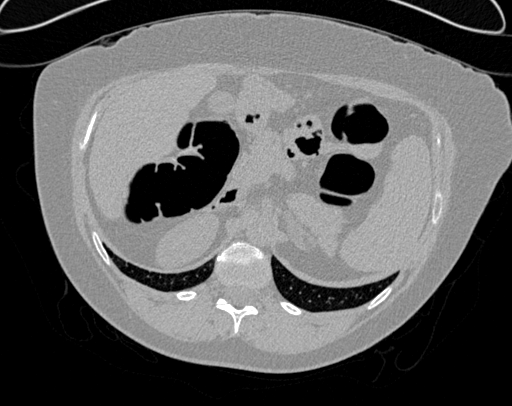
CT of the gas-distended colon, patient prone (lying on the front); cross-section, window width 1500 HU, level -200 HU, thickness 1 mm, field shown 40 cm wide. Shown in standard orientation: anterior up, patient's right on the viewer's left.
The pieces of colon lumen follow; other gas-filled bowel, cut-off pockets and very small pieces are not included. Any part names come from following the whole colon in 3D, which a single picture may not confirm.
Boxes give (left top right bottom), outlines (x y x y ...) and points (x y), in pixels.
The slice lies about 13 cm above the top of the iliac crests. Colon lumen: 5 pieces.
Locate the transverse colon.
Transverse colon running into the right colic (hepatic) flexure, on the patient's right, outline (200 122 227 124 237 139 238 151 222 186 199 208 190 207 182 214 165 216 161 203 155 201 157 215 149 220 140 217 139 222 130 220 126 213 130 186 144 166 154 164 155 173 160 164 166 163 172 164 174 171 177 166 185 170 179 157 205 158 198 151 203 145 193 145), 3.2 cm wide, no fluid; on the patient's right, (178 123 192 148), 0.9 cm wide, gas-filled, no fluid; on the patient's left, (332 105 387 143), 2.7 cm wide, gas-filled, no fluid.
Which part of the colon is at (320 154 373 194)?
Descending colon, 3.0 cm wide, gas only.
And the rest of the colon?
Descending colon, on the patient's left, (320 194 350 205), 0.6 cm wide, filled with gas.
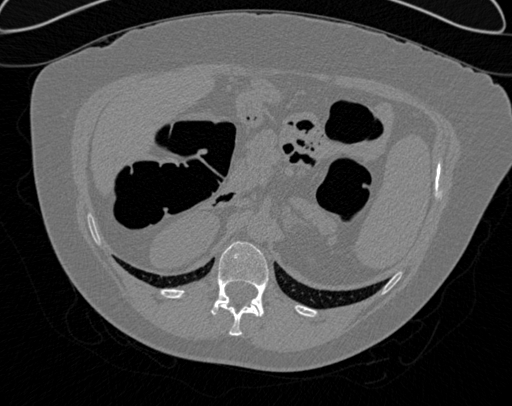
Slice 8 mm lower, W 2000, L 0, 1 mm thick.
Colon lumen: 4 pieces.
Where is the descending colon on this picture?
On the patient's left, (316 159 370 219), 3.2 cm wide, gas-filled, no fluid.
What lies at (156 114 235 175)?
Transverse colon near the right colic (hepatic) flexure, 2.7 cm wide, 5% of it is fluid, untagged (10 HU), up to 6 mm deep, fluid at (182 114 212 121).
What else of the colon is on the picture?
Right colic (hepatic) flexure, on the patient's right, (114 160 221 228), 3.7 cm wide, gas-filled, no fluid.
Transverse colon, on the patient's left, (325 101 382 142), 3.0 cm wide, gas-filled, no fluid.
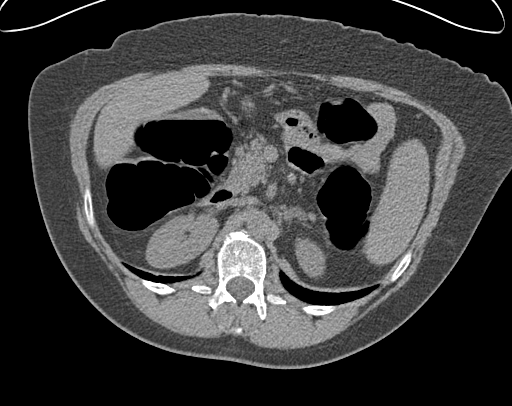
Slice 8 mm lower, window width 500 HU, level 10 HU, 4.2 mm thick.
The open lumen of the colon shows in 5 places.
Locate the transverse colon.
On the patient's right, (139 108 228 164), 3.7 cm wide, 15% of it is fluid, untagged (30 HU), up to 11 mm deep, fluid at (169 108 221 121); near the midline, (209 156 226 171), 1.0 cm wide, filled with gas; on the patient's left, (326 101 374 141), 2.6 cm wide, gas-filled, no fluid.
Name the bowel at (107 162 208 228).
Right colic (hepatic) flexure, 4.5 cm wide, no fluid.
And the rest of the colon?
Descending colon, on the patient's left, (318 169 370 247), 3.5 cm wide, no fluid.